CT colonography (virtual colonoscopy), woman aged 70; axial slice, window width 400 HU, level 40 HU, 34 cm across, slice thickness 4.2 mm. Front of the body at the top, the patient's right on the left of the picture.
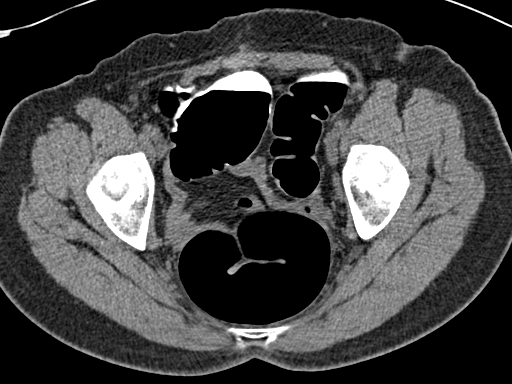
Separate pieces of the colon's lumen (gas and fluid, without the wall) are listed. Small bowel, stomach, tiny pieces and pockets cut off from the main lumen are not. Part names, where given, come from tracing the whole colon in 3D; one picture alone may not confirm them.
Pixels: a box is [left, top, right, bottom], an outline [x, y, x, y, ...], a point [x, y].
Patient prone (lying on the front): fluid settles along the front wall.
The slice lies about 11 cm below the top of the iliac crests. Colon lumen: 4 pieces.
1. Cecum, on the patient's right: outline [242, 71, 261, 75, 271, 87, 257, 142, 241, 160, 222, 160, 219, 168, 208, 164, 209, 173, 188, 172, 186, 180, 180, 177, 172, 168, 171, 154, 178, 146, 172, 135, 179, 131, 184, 114, 178, 114, 180, 106, 188, 101, 189, 107, 193, 98, 186, 93, 182, 96, 179, 90, 174, 94, 176, 104, 167, 111, 162, 102, 166, 88, 202, 91, 219, 79]; 5.0 cm wide; 20% of it is fluid, tagged (640 HU), fluid at outline [242, 71, 252, 71, 261, 75, 269, 83, 271, 91, 268, 94, 256, 91, 210, 91, 195, 99, 194, 97, 193, 100, 191, 94, 181, 93, 179, 90, 174, 95, 165, 90, 166, 88, 174, 87, 179, 90, 180, 88, 189, 89, 191, 92, 194, 88, 202, 91, 219, 79] and [178, 101, 189, 115].
2. Stretch from the rectum to the sigmoid colon, across the midline: [180, 214, 328, 322]; 3.7 cm wide; no fluid.
3. Sigmoid colon, near the midline: outline [337, 72, 346, 76, 339, 106, 332, 109, 324, 102, 321, 108, 325, 117, 314, 111, 309, 113, 309, 118, 319, 123, 311, 152, 274, 153, 272, 147, 276, 141, 292, 143, 295, 140, 291, 134, 274, 131, 278, 102, 284, 96, 291, 99, 296, 97, 291, 88, 301, 78]; 2.3 cm wide; fluid fills about 10%, contrast-tagged, about 400 HU, up to 9 mm deep, fluid at [298, 72, 346, 85].
4. Sigmoid colon, near the midline: [273, 156, 318, 195]; 2.3 cm wide; gas-filled, no fluid.
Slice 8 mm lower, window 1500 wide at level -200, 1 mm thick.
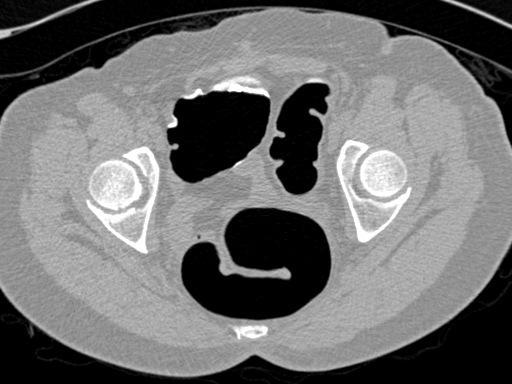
The open lumen of the colon shows in 3 places.
1. Cecum, on the patient's right: [167, 81, 269, 182]; 5.0 cm wide; fluid fills about 10%, tagged bright, near 740 HU, fluid at [209, 81, 268, 98] and [182, 89, 204, 99].
2. Stretch from the rectum to the sigmoid colon, across the midline: [182, 208, 330, 319]; 4.0 cm wide; filled with gas.
3. Sigmoid colon, on the patient's left: outline [309, 79, 321, 79, 327, 86, 328, 93, 323, 98, 326, 109, 324, 113, 314, 107, 307, 110, 321, 125, 316, 158, 311, 162, 316, 178, 308, 190, 294, 193, 286, 189, 276, 171, 285, 161, 274, 158, 270, 148, 274, 138, 286, 136, 277, 128, 284, 103]; 2.4 cm wide; under 5% fluid, tagged bright, near 380 HU, up to 4 mm deep, fluid at [306, 79, 324, 84].
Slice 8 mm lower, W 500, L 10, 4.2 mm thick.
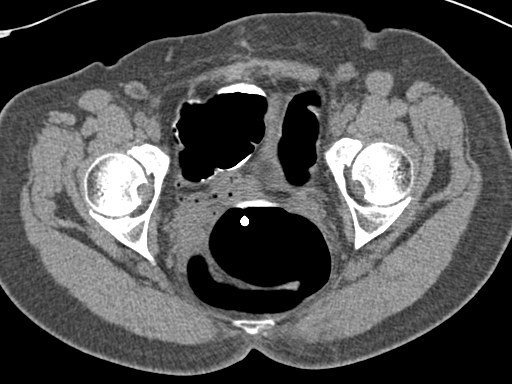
4 separate pieces of colon lumen.
1. Cecum, near the midline: [178, 85, 264, 179]; 4.1 cm wide; about 5% fluid, contrast-tagged, about 960 HU, up to 8 mm deep, fluid at [219, 85, 263, 96].
2. Sigmoid colon near the rectum, near the midline: outline [195, 260, 200, 261, 212, 284, 229, 289, 236, 294, 289, 292, 297, 299, 288, 307, 275, 310, 211, 303, 199, 295, 193, 284, 190, 265]; 1.3 cm wide; gas only.
3. Rectum near the sigmoid colon, near the midline: [211, 201, 329, 294]; 5.1 cm wide; about 5% fluid, tagged bright, near 330 HU, up to 7 mm deep, fluid at [233, 201, 275, 210].
4. Sigmoid colon, on the patient's left: [280, 95, 316, 181]; 2.2 cm wide; no fluid.